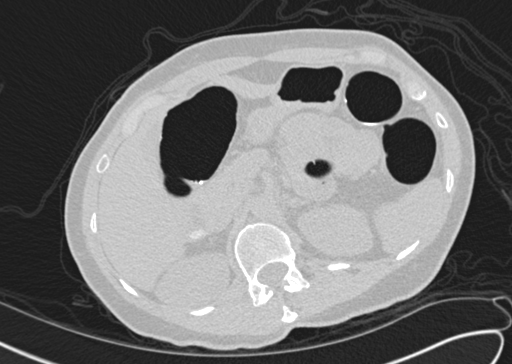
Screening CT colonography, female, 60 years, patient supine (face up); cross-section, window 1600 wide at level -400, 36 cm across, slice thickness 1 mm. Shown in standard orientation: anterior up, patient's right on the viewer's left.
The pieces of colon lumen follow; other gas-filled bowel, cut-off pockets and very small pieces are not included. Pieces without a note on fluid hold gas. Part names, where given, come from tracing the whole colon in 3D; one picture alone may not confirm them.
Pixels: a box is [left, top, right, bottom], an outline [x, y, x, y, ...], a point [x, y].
The slice lies about 11 cm above the iliac crests. 3 separate pieces of colon lumen.
1. Hepatic flexure, on the patient's right: [160, 87, 236, 195]; 4.7 cm wide.
2. Transverse colon near the splenic flexure, on the patient's left: [346, 72, 401, 121]; 3.4 cm wide; gas-filled; some tagged residue lies along the wall.
3. Descending colon, on the patient's left: [383, 119, 435, 183]; 3.5 cm wide.